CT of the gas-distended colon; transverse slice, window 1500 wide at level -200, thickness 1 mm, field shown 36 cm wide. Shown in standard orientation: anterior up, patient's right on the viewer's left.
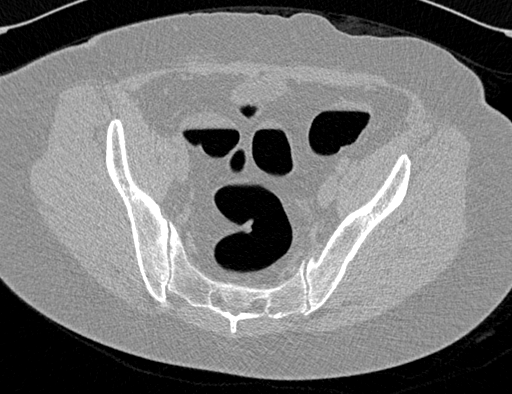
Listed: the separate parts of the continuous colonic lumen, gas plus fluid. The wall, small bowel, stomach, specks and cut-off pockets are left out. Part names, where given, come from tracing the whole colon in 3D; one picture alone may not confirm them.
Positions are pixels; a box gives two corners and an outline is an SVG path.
Patient prone (face down): fluid settles along the anterior wall.
The slice lies about 8 cm below the iliac crests. Colon lumen: 5 pieces.
| Part | Side | Place | Width | Content |
| --- | --- | --- | --- | --- |
| sigmoid colon | on the patient's right | x1=183 y1=111 x2=238 y2=156 | 2.6 cm | about 45% fluid, untagged (20 HU), up to 15 mm deep, fluid at x1=183 y1=111 x2=236 y2=131 |
| sigmoid colon near the rectum | near the midline | x1=215 y1=186 x2=291 y2=270 | 2.8 cm | gas-filled, no fluid |
| sigmoid colon | near the midline | x1=231 y1=151 x2=244 y2=170 | 0.8 cm | gas only |
| sigmoid colon | near the midline | x1=253 y1=120 x2=291 y2=174 | 2.6 cm | 10% of it is fluid, untagged (20 HU), up to 8 mm deep, fluid at x1=259 y1=120 x2=279 y2=130 |
| sigmoid colon | on the patient's left | x1=309 y1=100 x2=368 y2=154 | 2.6 cm | fluid fills about 15%, untagged (10 HU), up to 9 mm deep, fluid at x1=331 y1=100 x2=368 y2=112 |